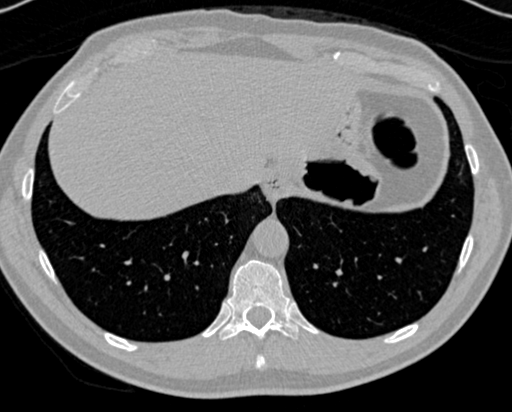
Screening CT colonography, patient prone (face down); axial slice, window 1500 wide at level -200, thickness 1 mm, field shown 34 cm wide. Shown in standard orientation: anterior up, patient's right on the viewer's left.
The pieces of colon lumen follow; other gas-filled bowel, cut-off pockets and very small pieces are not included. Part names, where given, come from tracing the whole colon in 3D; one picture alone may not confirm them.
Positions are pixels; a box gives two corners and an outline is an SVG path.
Level: about 19 cm above the top of the iliac crests. Colon lumen: one piece.
Left colic (splenic) flexure, on the patient's left, at x1=373 y1=118 x2=416 y2=167: 2.2 cm wide, no fluid.
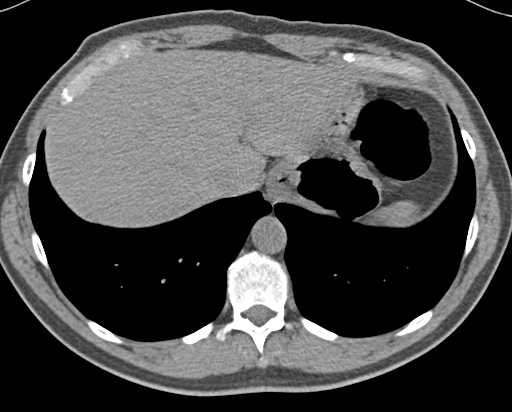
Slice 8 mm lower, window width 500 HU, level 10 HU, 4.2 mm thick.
The open lumen of the colon shows in one place.
Left colic (splenic) flexure, on the patient's left, at x1=358 y1=102 x2=428 y2=178: 4.0 cm wide, gas-filled, no fluid.
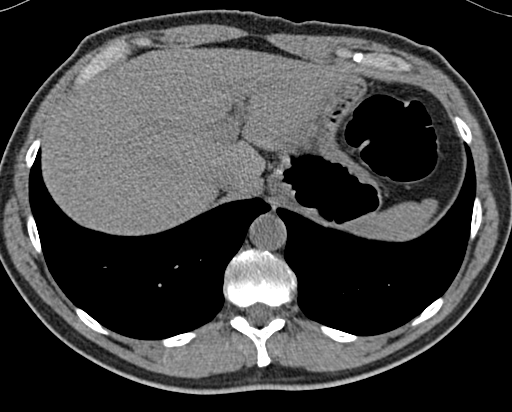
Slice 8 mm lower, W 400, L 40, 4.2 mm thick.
One piece of colon lumen.
Left colic (splenic) flexure, on the patient's left, at x1=346 y1=96 x2=435 y2=179: 3.8 cm wide, gas only.